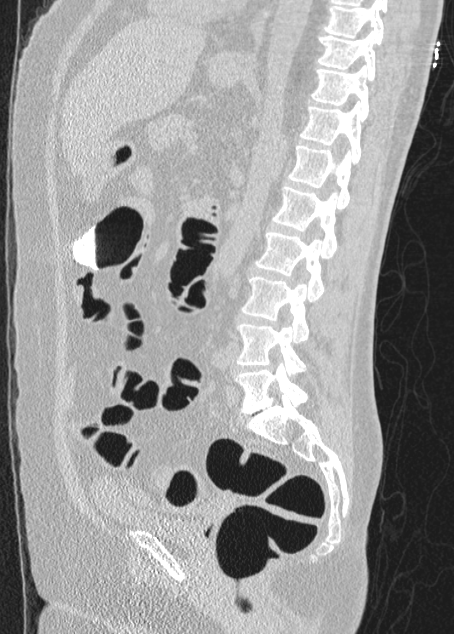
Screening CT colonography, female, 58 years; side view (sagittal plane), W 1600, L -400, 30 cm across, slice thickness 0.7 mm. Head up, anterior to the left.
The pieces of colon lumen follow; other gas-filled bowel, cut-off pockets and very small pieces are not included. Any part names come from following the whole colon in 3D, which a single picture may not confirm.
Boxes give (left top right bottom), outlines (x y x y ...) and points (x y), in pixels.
The fluid lies against the anterior wall of the bowel, so the patient is prone.
The plane lies 1 cm left of the midline. 6 separate pieces of colon lumen.
1. Colon: outline (120 207 134 210 142 221 139 238 130 254 122 262 106 264 96 269 76 261 73 254 74 242); 2.9 cm wide; about 30% fluid, contrast-tagged, about 1040 HU, up to 17 mm deep, fluid at (73 225 98 269).
2. Colon: (96 433 130 466); 1.7 cm wide; gas only.
3. Colon: (166 472 195 506); 1.7 cm wide; gas-filled, no fluid.
4. Colon: outline (221 439 228 439 241 447 239 465 243 467 251 455 256 453 278 462 285 472 256 495 220 488 208 474 207 456 211 445); 2.1 cm wide; gas-filled, no fluid.
5. Colon: outline (246 506 261 508 287 521 315 526 316 532 306 546 295 552 283 551 267 535 267 547 277 557 268 557 254 574 230 576 219 563 217 537 225 519 237 508 239 512 240 507); 3.3 cm wide; gas only.
6. Colon: (266 476 323 517); 2.4 cm wide; gas-filled, no fluid.